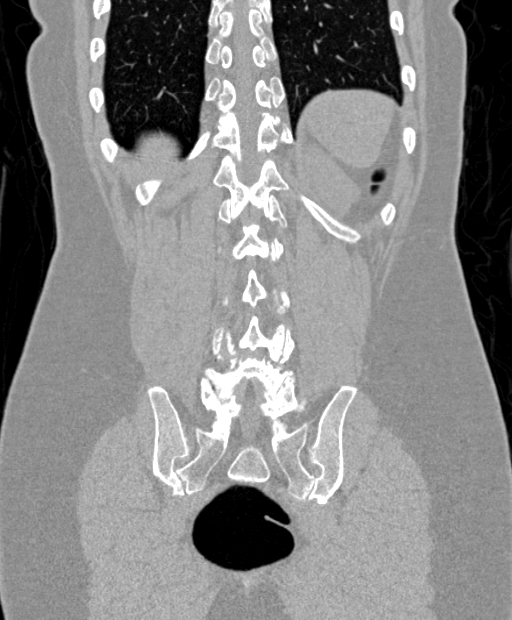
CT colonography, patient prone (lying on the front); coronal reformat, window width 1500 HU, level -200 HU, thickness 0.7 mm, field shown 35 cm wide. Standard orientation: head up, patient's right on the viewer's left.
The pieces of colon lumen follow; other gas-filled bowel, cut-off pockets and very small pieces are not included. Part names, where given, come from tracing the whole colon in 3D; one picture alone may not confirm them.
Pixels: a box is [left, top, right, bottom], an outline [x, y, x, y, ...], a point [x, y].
Colon lumen: one piece.
1. Colon, near the midline: [193, 486, 293, 569]; 4.8 cm wide; gas-filled, no fluid.